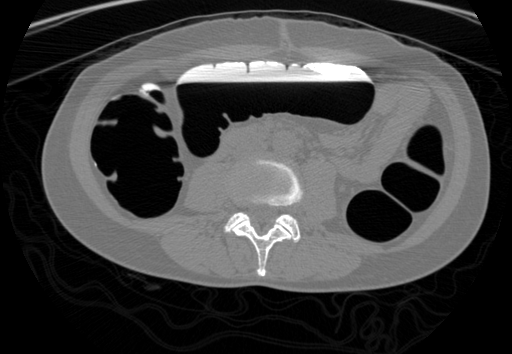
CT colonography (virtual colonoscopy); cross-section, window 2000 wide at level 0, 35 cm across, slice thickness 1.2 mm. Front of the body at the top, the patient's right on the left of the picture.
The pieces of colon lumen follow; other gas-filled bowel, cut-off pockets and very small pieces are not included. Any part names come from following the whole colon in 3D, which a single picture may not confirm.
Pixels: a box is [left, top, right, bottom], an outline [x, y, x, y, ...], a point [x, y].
Position: prone, as the fluid layers on the anterior side.
Level: about 3 cm above the iliac crests. The open lumen of the colon shows in 5 places.
1. Ascending colon, on the patient's right: outline [146, 83, 158, 87, 162, 101, 150, 91, 140, 98, 153, 104, 158, 114, 165, 114, 171, 125, 170, 129, 163, 129, 153, 123, 152, 131, 159, 138, 174, 140, 177, 156, 171, 160, 180, 163, 183, 172, 176, 177, 181, 183, 173, 205, 158, 215, 144, 217, 122, 206, 109, 190, 107, 182, 118, 179, 117, 171, 106, 175, 99, 168, 92, 155, 91, 140, 96, 126, 113, 127, 118, 123, 117, 118, 99, 118, 106, 106, 126, 95, 139, 98, 140, 88]; 4.1 cm wide; a little fluid, tagged (820 HU), up to 10 mm deep, fluid at [139, 83, 158, 97].
2. Transverse colon, across the midline: outline [253, 61, 274, 61, 279, 66, 295, 62, 298, 68, 315, 62, 355, 66, 369, 78, 373, 88, 371, 103, 352, 123, 289, 111, 249, 114, 243, 120, 233, 121, 223, 111, 221, 115, 227, 125, 217, 127, 216, 148, 204, 156, 193, 153, 183, 135, 185, 114, 178, 96, 179, 78, 202, 64]; 3.8 cm wide; 35% of it is fluid, tagged (930 HU), up to 17 mm deep, fluid at [178, 61, 369, 85].
3. Descending colon, on the patient's left: [347, 191, 411, 241]; 3.2 cm wide; gas only.
4. Transverse colon, on the patient's left: [382, 163, 438, 211]; 2.5 cm wide; gas only.
5. Transverse colon, on the patient's left: [408, 126, 443, 173]; 2.2 cm wide; filled with gas.
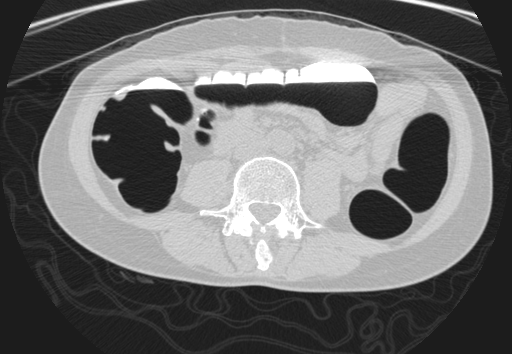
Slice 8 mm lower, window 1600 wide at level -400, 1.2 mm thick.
The open lumen of the colon shows in 5 places.
1. Ascending colon, on the patient's right: [92, 78, 191, 211]; 3.9 cm wide; about 5% fluid, tagged (930 HU), fluid at [115, 78, 181, 98].
2. Transverse colon, across the midline: outline [314, 63, 359, 65, 368, 71, 376, 97, 362, 122, 340, 125, 313, 106, 286, 100, 227, 104, 196, 93, 200, 87, 196, 82, 201, 77, 212, 78, 220, 71, 248, 76, 273, 68, 284, 74]; 4.0 cm wide; about 40% fluid, tagged (850 HU), up to 17 mm deep, fluid at [196, 63, 373, 87].
3. Transverse colon, on the patient's right: [196, 132, 208, 143]; 0.6 cm wide; gas only.
4. Descending colon, on the patient's left: [350, 190, 411, 238]; 3.0 cm wide; gas-filled, no fluid.
5. Transverse colon, on the patient's left: [383, 114, 448, 211]; 3.2 cm wide; no fluid.
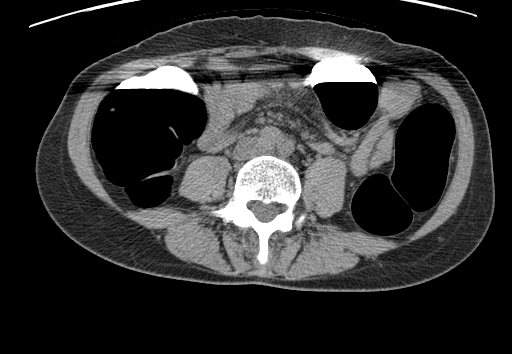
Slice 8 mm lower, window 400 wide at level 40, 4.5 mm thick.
The open lumen of the colon shows in 5 places.
1. Ascending colon, on the patient's right: [93, 66, 204, 184]; 4.5 cm wide; about 15% fluid, contrast-tagged, about 960 HU, up to 21 mm deep, fluid at [117, 66, 195, 96].
2. Ascending colon, on the patient's right: [130, 177, 169, 204]; 1.6 cm wide; gas only.
3. Transverse colon, on the patient's left: [313, 61, 376, 128]; 3.6 cm wide; about 35% fluid, contrast-tagged, about 2310 HU, up to 18 mm deep, fluid at [313, 61, 374, 86].
4. Descending colon, on the patient's left: [353, 178, 411, 232]; 3.1 cm wide; gas-filled, no fluid.
5. Transverse colon, on the patient's left: [393, 105, 453, 208]; 3.6 cm wide; no fluid.